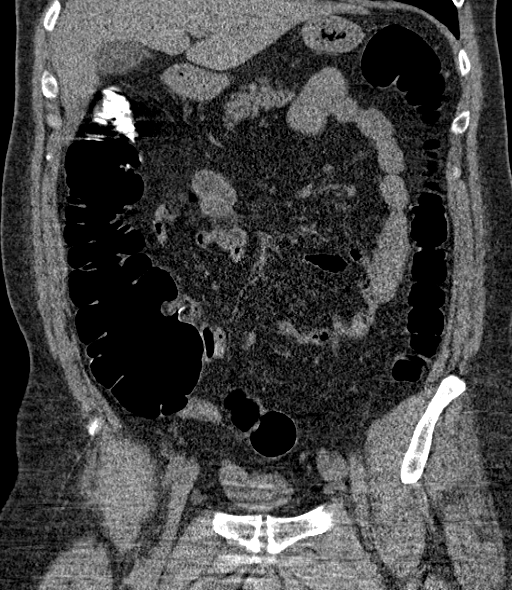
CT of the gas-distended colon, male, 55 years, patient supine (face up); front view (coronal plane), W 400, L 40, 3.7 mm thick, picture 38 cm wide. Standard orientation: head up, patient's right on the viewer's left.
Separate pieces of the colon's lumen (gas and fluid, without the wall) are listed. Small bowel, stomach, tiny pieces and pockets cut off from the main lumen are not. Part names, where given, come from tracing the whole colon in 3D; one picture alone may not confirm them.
In pixels: boxes by their left, top, right and bottom edges, outlines as x,y pairs in turn, points as (x, y).
The open lumen of the colon shows in 7 places.
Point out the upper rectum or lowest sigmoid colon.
Near the midline, (l=252, t=413, r=294, b=454), 2.6 cm wide, no fluid.
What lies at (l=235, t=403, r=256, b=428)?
Sigmoid colon, 1.2 cm wide, filled with gas.
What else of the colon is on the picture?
Stretch from the ascending colon to the cecum, on the patient's right, outline (109,88,129,101,138,133,126,141,136,162,116,166,124,175,131,170,142,186,136,199,106,222,117,223,115,233,124,228,121,236,136,232,141,245,114,251,112,263,123,269,132,257,147,258,146,268,126,283,130,287,151,271,165,272,175,296,163,299,158,312,166,319,176,314,176,322,192,327,201,344,199,370,182,395,184,405,164,413,161,401,152,415,128,408,113,392,124,372,109,386,98,380,92,363,104,354,90,355,88,348,109,331,85,342,77,316,100,300,78,304,72,297,73,273,95,273,100,266,87,266,94,259,74,266,71,249,100,241,68,242,70,224,90,224,69,220,68,209,92,206,71,193,66,160,74,143,92,154,103,152,86,142,91,137,84,127,105,119,92,106), 5.8 cm wide, 10% of it is fluid, contrast-tagged, about 500 HU, fluid at (l=84, t=88, r=138, b=142).
Splenic flexure, on the patient's left, outline (390,26,410,31,434,55,438,70,429,79,439,77,442,82,441,92,435,97,412,103,408,96,418,85,403,89,399,81,404,69,396,72,385,84,372,83,366,78,362,65,367,47,378,33), 3.3 cm wide, gas only.
Sigmoid-descending junction, on the patient's left, (l=395, t=361, r=418, b=380), 1.3 cm wide, no fluid.
Descending colon near the sigmoid colon, on the patient's left, (l=409, t=250, r=445, b=353), 2.1 cm wide, gas-filled, no fluid.
Descending colon, on the patient's left, (l=412, t=196, r=445, b=246), 2.3 cm wide, gas only.